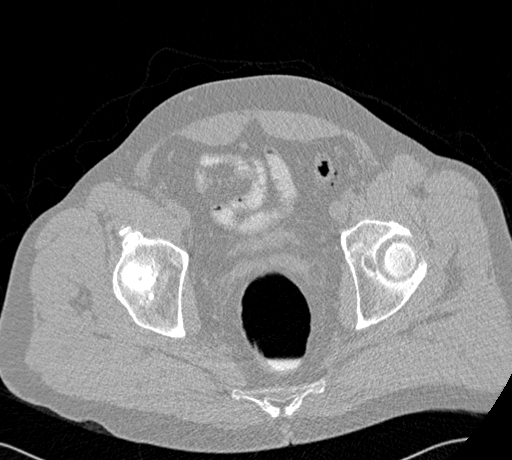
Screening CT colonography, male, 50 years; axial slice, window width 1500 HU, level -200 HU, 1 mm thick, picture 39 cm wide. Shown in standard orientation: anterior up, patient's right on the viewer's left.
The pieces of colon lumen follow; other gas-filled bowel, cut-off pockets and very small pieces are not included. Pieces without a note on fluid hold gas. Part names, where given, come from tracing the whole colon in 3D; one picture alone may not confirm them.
Positions are pixels; a box gives two corners and an outline is an SVG path.
Position: supine (face up), as the fluid layers on the posterior side.
Level: about 15 cm below the top of the iliac crests. The open lumen of the colon shows in one place.
| Part | Side | Place | Width | Content |
| --- | --- | --- | --- | --- |
| rectum | near the midline | x1=242 y1=274 x2=309 y2=371 | 5.0 cm | about 10% fluid, tagged bright, near 340 HU, up to 12 mm deep, fluid at x1=263 y1=356 x2=302 y2=371 |